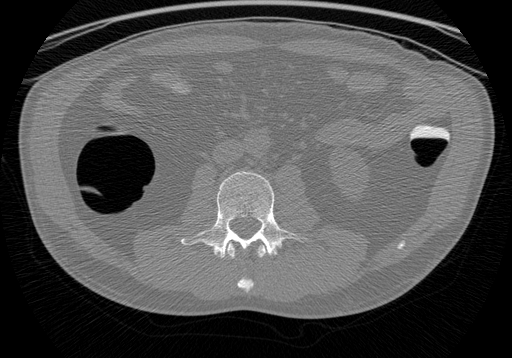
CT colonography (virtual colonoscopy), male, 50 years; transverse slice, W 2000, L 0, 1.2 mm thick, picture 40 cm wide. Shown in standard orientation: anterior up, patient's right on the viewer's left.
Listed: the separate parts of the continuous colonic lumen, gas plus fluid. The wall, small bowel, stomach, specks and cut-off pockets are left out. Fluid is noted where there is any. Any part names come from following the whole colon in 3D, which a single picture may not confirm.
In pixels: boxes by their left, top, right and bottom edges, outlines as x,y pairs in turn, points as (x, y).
Position: prone (lying on the front), as the fluid layers on the anterior side.
The slice lies about 4 cm above the iliac crests. Colon lumen: 2 pieces.
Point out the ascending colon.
On the patient's right, (l=77, t=136, r=154, b=213), 4.7 cm wide.
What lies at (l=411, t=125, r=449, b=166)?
Descending colon, 2.5 cm wide, about 40% fluid, contrast-tagged, about 710 HU, up to 13 mm deep, fluid at (l=411, t=125, r=449, b=141).